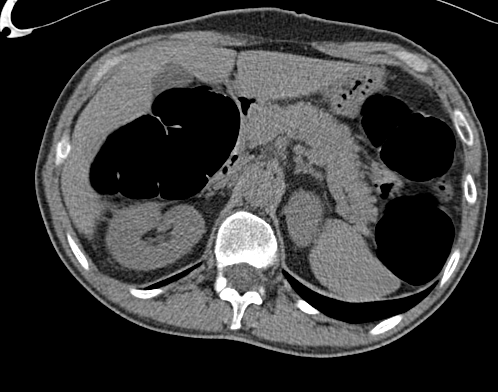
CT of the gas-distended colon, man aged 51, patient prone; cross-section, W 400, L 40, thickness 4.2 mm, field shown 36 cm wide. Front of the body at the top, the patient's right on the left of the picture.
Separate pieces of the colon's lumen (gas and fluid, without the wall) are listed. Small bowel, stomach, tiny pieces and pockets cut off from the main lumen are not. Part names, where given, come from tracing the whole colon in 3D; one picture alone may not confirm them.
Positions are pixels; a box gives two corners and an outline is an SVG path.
Level: about 12 cm above the iliac crests. The open lumen of the colon shows in 4 places.
Transverse colon running into the right colic (hepatic) flexure, on the patient's right, at x1=93 y1=88 x2=238 y2=198: 4.2 cm wide, no fluid. Transverse colon, on the patient's left, at outline M384 98L398 101L407 113L377 144H375L366 130L363 119L370 109Z: 2.1 cm wide, no fluid. Descending colon near the splenic flexure, on the patient's left, at x1=376 y1=199 x2=452 y2=283: 4.7 cm wide, filled with gas. Transverse colon near the splenic flexure, on the patient's left, at x1=381 y1=114 x2=453 y2=179: 4.3 cm wide, gas only.